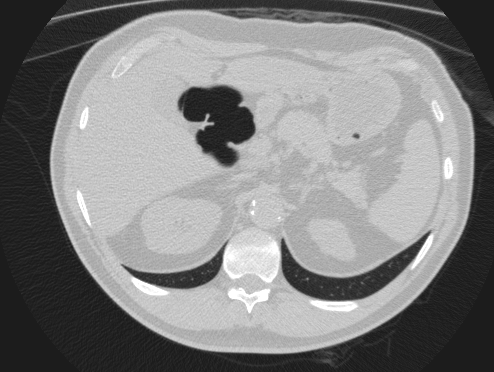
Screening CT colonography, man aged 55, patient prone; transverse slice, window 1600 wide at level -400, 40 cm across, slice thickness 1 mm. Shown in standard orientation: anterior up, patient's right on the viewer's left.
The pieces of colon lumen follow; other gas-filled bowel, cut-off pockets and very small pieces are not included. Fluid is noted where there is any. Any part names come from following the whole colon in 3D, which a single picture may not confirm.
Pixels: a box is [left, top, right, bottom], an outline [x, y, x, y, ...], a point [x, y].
Height: about 17 cm above the top of the iliac crests. The open lumen of the colon shows in one place.
Transverse colon running into the hepatic flexure, on the patient's right, at outline [218, 87, 229, 88, 239, 95, 237, 106, 248, 110, 254, 129, 246, 139, 225, 142, 235, 156, 228, 164, 221, 162, 212, 151, 205, 151, 198, 143, 198, 132, 215, 124, 208, 120, 210, 114, 206, 112, 203, 120, 190, 120, 184, 115, 184, 104, 180, 107, 179, 102, 191, 88, 209, 90]: 2.8 cm wide.